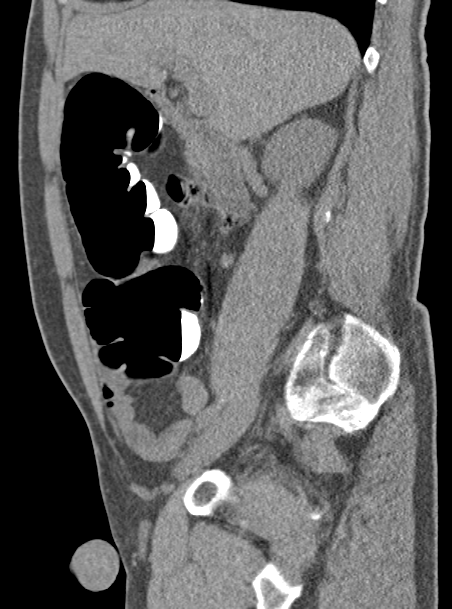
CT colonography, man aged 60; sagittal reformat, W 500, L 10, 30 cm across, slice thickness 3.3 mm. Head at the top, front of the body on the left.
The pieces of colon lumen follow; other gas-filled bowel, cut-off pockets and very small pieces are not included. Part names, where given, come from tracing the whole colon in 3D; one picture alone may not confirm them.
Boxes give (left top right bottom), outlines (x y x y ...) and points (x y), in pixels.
Patient supine (lying on the back): fluid settles along the back wall.
The plane lies 5 cm right of the midline. 2 separate pieces of colon lumen.
| Part | Place | Width | Content |
| --- | --- | --- | --- |
| transverse colon running into the right colic (hepatic) flexure | outline (90 74 107 77 108 88 119 80 155 112 157 128 143 148 135 148 138 126 130 124 123 132 122 145 114 146 110 152 125 158 124 163 115 166 116 170 135 167 138 173 137 180 127 184 125 192 130 193 139 182 148 182 158 200 158 209 168 211 176 226 171 247 142 248 135 265 117 274 103 274 91 262 70 203 70 182 63 171 66 105 74 88) | 4.5 cm | about 10% fluid, tagged bright, near 1010 HU, up to 22 mm deep, fluid at (125 167 138 184) and (143 181 176 250) |
| cecum near the ascending colon | (84 267 199 374) | 4.2 cm | 10% of it is fluid, tagged (880 HU), up to 15 mm deep, fluid at (178 310 199 359) |